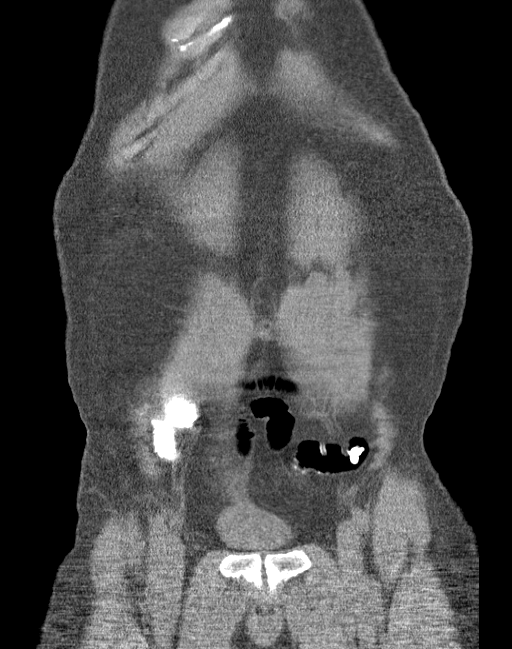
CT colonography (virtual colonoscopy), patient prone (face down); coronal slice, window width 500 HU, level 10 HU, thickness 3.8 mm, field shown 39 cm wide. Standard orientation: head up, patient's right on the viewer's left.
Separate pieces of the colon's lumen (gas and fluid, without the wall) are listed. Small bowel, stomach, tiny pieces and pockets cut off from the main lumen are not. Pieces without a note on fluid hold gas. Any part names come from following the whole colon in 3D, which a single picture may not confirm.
Pixels: a box is [left, top, right, bottom], an outline [x, y, x, y, ...], a point [x, y].
The open lumen of the colon shows in 2 places.
1. Colon, on the patient's right: [170, 404, 193, 425]; 1.4 cm wide; fluid-filled, almost no gas, tagged (1480 HU).
2. Colon, on the patient's left: outline [307, 443, 316, 445, 319, 448, 320, 453, 321, 451, 325, 452, 331, 448, 338, 449, 345, 461, 348, 460, 350, 449, 353, 446, 361, 446, 364, 449, 356, 464, 346, 464, 345, 466, 334, 470, 327, 466, 322, 470, 309, 464, 304, 464, 297, 458, 296, 456, 301, 451, 301, 447]; 1.5 cm wide; fluid fills about 20%, tagged bright, near 830 HU, fluid at [347, 447, 364, 463].